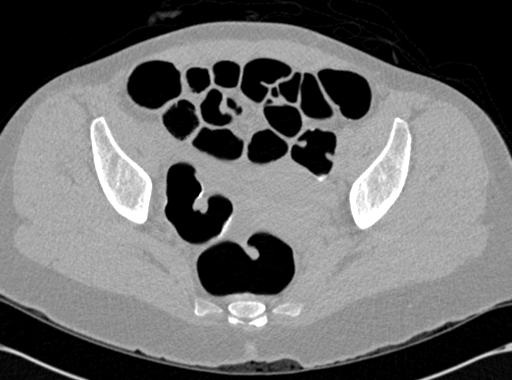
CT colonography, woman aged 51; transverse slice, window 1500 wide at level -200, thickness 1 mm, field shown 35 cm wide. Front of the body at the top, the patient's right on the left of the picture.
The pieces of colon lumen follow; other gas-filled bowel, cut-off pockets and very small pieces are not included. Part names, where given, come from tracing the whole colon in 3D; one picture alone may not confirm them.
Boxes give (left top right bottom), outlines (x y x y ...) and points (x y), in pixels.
Position: supine (lying on the back), as the fluid layers on the back side.
The slice lies about 11 cm below the iliac crests. 5 separate pieces of colon lumen.
1. Cecum, on the patient's right: (128 61 180 107); 3.0 cm wide; filled with gas.
2. Sigmoid colon, on the patient's right: outline (177 164 190 166 200 186 191 204 194 212 205 214 211 197 222 197 231 205 231 211 219 232 206 240 191 242 183 238 166 215 168 172); 2.1 cm wide; gas-filled; some tagged residue lies along the wall.
3. Sigmoid colon near the rectum, near the midline: (197 234 293 301); 3.4 cm wide; fluid fills about 5%, near 140 HU, up to 7 mm deep, fluid at (232 292 261 301).
4. Sigmoid colon, on the patient's left: (292 129 335 173); 1.6 cm wide; no fluid.
5. Sigmoid colon, on the patient's left: (318 69 370 118); 2.4 cm wide; no fluid.